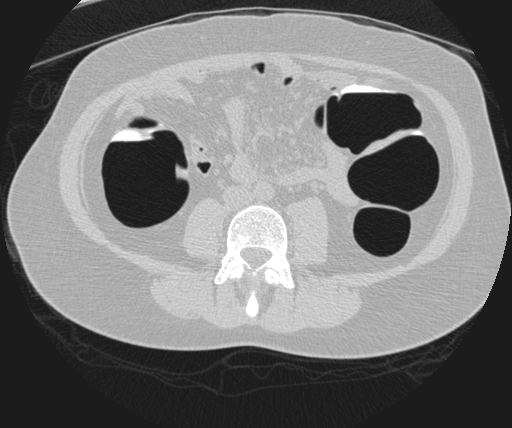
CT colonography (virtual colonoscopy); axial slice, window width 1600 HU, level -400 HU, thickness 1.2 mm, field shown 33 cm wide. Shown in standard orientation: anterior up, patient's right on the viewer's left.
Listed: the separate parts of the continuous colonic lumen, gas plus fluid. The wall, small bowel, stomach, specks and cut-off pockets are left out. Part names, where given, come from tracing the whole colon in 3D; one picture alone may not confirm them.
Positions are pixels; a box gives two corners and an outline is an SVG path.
Patient prone (lying on the front): fluid settles along the anterior wall.
The slice lies about 2 cm above the top of the iliac crests. 5 separate pieces of colon lumen.
| Part | Side | Place | Width | Content |
| --- | --- | --- | --- | --- |
| ascending colon | on the patient's right | x1=102 y1=130 x2=188 y2=226 | 4.6 cm | about 5% fluid, contrast-tagged, about 620 HU, up to 8 mm deep, fluid at x1=112 y1=130 x2=142 y2=142 |
| ascending colon | on the patient's right | x1=131 y1=119 x2=155 y2=127 | 0.6 cm | no fluid |
| transverse colon | on the patient's left | x1=327 y1=85 x2=420 y2=153 | 3.9 cm | about 10% fluid, tagged (590 HU), fluid at x1=333 y1=85 x2=396 y2=97 |
| transverse colon | on the patient's left | x1=348 y1=136 x2=438 y2=210 | 4.2 cm | gas only |
| descending colon | on the patient's left | x1=354 y1=208 x2=409 y2=255 | 3.0 cm | gas only |